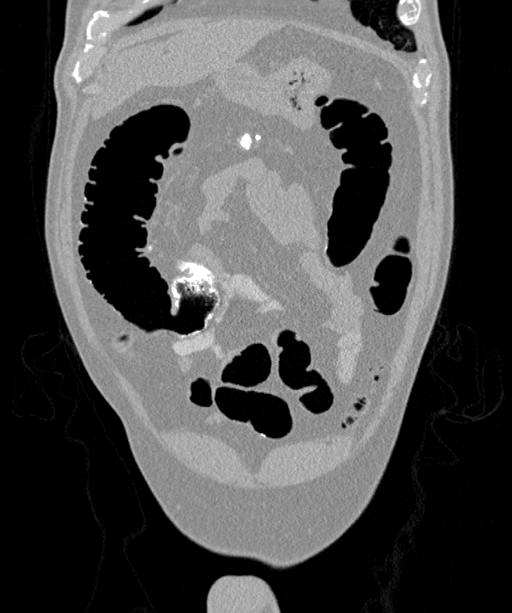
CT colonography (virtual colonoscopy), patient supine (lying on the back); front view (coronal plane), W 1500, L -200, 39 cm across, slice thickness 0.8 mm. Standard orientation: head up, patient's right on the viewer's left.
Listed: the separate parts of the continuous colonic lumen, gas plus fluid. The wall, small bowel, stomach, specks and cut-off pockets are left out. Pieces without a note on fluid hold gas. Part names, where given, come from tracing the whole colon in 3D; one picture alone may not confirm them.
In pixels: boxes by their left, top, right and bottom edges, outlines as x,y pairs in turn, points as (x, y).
Colon lumen: 8 pieces.
Transverse colon running into the right colic (hepatic) flexure, on the patient's right, at outline (159,105,182,109,189,125,183,141,170,144,167,157,153,158,162,172,148,179,156,185,150,216,132,215,146,231,145,243,134,250,165,282,172,316,177,311,172,286,177,277,189,276,185,263,204,266,215,277,217,304,203,327,187,334,148,331,125,318,87,277,91,270,79,252,81,231,89,226,82,213,94,204,85,195,87,182,97,183,89,178,90,169,97,168,91,164,94,156,116,126): 4.2 cm wide, about 10% fluid, tagged bright, near 480 HU, fluid at (l=172, t=263, r=218, b=325). Sigmoid colon, near the midline, at outline (220,387,262,392,283,400,291,419,289,431,282,436,272,437,255,430,250,419,244,422,229,418,215,399,216,391): 2.9 cm wide. Sigmoid colon, near the midline, at (l=222, t=344, r=270, b=386): 2.5 cm wide. Transverse colon, near the midline, at (l=240, t=135, r=250, b=147): 0.7 cm wide, filled with fluid, contrast-tagged, about 1180 HU. Sigmoid colon, on the patient's left, at outline (284,331,294,333,293,338,296,341,302,341,308,348,309,364,304,369,314,370,326,383,332,395,328,409,319,412,311,411,300,399,303,395,316,390,318,386,316,384,293,389,282,380,279,372,279,356,284,348,278,344,278,339): 2.2 cm wide. Transverse colon, on the patient's left, at outline (335,100,355,101,364,106,362,118,376,114,386,129,386,137,379,143,391,147,386,171,388,184,369,237,350,262,340,265,331,262,327,252,328,222,341,173,356,165,344,162,342,155,347,148,336,147,330,138,331,131,343,122,330,128,321,122,322,109): 3.6 cm wide. Descending colon near the sigmoid colon, on the patient's left, at (l=370, t=256, r=411, b=314): 2.5 cm wide. Descending colon, on the patient's left, at (l=394, t=238, r=408, b=251): 0.8 cm wide.